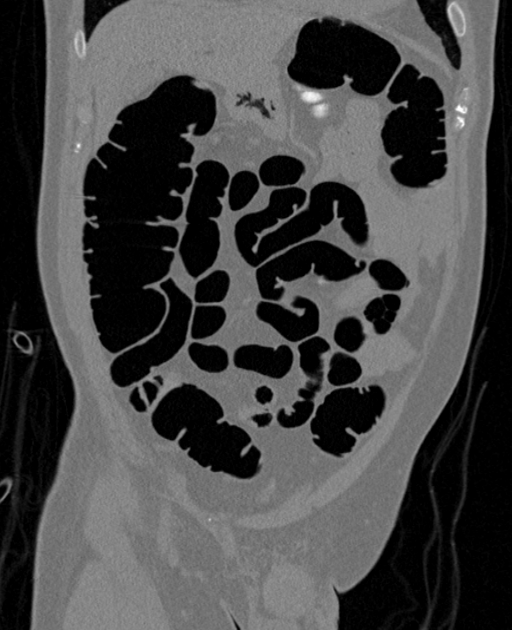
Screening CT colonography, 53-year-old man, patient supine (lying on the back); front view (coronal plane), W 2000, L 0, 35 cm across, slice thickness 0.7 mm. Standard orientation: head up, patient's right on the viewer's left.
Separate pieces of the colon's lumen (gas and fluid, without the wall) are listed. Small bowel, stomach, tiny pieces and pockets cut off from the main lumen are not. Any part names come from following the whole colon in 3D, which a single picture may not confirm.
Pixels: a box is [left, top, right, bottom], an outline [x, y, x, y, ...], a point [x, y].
Colon lumen: 6 pieces.
Stretch from the hepatic flexure to the cecum, on the patient's right, at outline [181, 76, 212, 94, 215, 115, 201, 135, 194, 133, 196, 122, 179, 133, 193, 147, 189, 161, 177, 163, 191, 170, 190, 183, 182, 192, 168, 192, 181, 199, 180, 214, 173, 220, 159, 214, 143, 223, 177, 232, 175, 246, 160, 247, 173, 254, 167, 272, 141, 287, 163, 296, 164, 313, 153, 331, 112, 352, 100, 339, 91, 305, 102, 295, 91, 294, 93, 276, 84, 254, 94, 250, 84, 249, 84, 229, 87, 223, 94, 229, 100, 225, 92, 221, 95, 214, 85, 213, 86, 199, 97, 198, 84, 194, 85, 177, 92, 159, 107, 169, 97, 155, 103, 145, 127, 150, 109, 137, 115, 124, 123, 123, 119, 114]: 4.6 cm wide, filled with gas. Sigmoid colon, on the patient's right, at outline [183, 385, 200, 389, 218, 403, 222, 412, 215, 420, 218, 425, 226, 422, 247, 434, 250, 440, 240, 449, 239, 456, 242, 458, 252, 446, 259, 452, 251, 476, 239, 477, 223, 470, 214, 471, 210, 464, 200, 464, 188, 453, 191, 447, 183, 448, 179, 443, 187, 431, 185, 426, 173, 439, 156, 430, 153, 413, 168, 393]: 2.8 cm wide, filled with gas. Left colic (splenic) flexure, on the patient's left, at [288, 19, 399, 95]: 3.9 cm wide, filled with gas. Transverse colon near the left colic (splenic) flexure, on the patient's left, at [300, 90, 323, 102]: 0.8 cm wide, fluid fills about 80%, tagged (760 HU), fluid at [300, 93, 323, 102]. Sigmoid colon, on the patient's left, at outline [372, 386, 380, 388, 383, 406, 379, 415, 374, 416, 374, 423, 364, 432, 358, 433, 350, 426, 344, 428, 354, 438, 350, 450, 335, 454, 316, 444, 314, 439, 320, 437, 312, 432, 311, 422, 326, 396, 343, 388, 357, 388, 363, 394, 363, 388, 369, 392]: 2.6 cm wide, no fluid. Descending colon near the left colic (splenic) flexure, on the patient's left, at [382, 65, 446, 187]: 3.3 cm wide, gas only.